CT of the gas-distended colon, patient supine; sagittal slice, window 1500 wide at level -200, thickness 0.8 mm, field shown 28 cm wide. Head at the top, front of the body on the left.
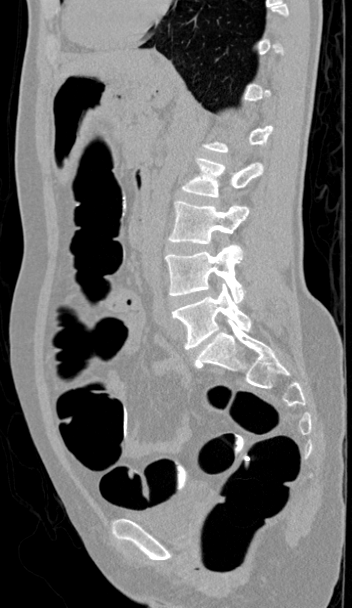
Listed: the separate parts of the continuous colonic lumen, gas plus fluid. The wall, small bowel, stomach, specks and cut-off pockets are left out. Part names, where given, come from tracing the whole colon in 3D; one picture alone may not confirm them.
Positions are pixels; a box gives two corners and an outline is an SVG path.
The plane lies 2 cm left of the midline. 8 separate pieces of colon lumen.
Cecum at outline M62 309L73 315L88 332L94 330L97 323L104 318L118 319L127 330L126 337L112 356L104 359L94 352L84 360V366L75 375L64 378L58 372V365L62 361L57 359V354L63 349L54 344V338L65 328L61 326L62 321L59 318Z: 2.5 cm wide, filled with gas. Transverse colon at x1=57 y1=384 x2=127 y2=470: 4.3 cm wide, a trace of fluid. Transverse colon at x1=70 y1=140 x2=125 y2=301: 3.4 cm wide, gas-filled; some tagged residue lies along the wall. Sigmoid colon at x1=100 y1=460 x2=175 y2=509: 2.5 cm wide, gas, with bright residue at its wall. Sigmoid colon at x1=199 y1=434 x2=233 y2=473: 2.5 cm wide, gas-filled; some tagged residue lies along the wall. Rectum near the sigmoid colon at outline M278 436L291 439L299 453L295 478L282 483L288 487L287 500L253 532L237 566L221 571L208 568L202 546L207 517L218 504L226 502L221 493L229 478L243 462L247 470L255 459L253 454L247 460L243 458L251 448Z: 4.1 cm wide, almost all gas. Sigmoid colon at x1=208 y1=386 x2=230 y2=407: 1.6 cm wide, gas only. Sigmoid colon at x1=230 y1=392 x2=277 y2=433: 2.6 cm wide, filled with gas.